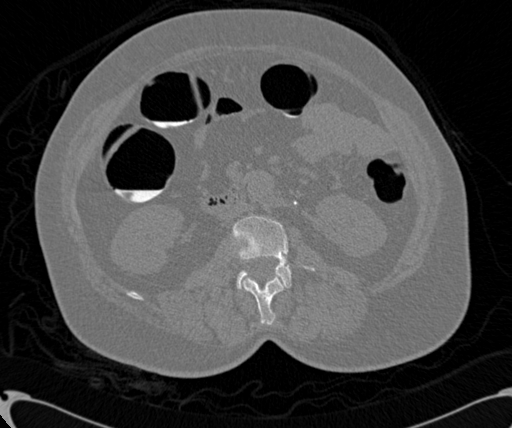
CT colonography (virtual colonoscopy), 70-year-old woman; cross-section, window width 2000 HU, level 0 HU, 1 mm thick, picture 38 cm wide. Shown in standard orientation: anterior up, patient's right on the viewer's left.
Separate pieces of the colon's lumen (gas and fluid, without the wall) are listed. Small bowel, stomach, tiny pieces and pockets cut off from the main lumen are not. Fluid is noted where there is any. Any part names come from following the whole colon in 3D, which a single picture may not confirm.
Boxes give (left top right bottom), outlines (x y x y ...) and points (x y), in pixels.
The fluid lies against the back wall of the bowel, so the patient is supine (face up).
The slice lies about 5 cm above the iliac crests. The open lumen of the colon shows in 6 places.
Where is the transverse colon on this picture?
On the patient's right, (141 72 196 126), 3.6 cm wide, about 10% fluid, tagged bright, near 880 HU, up to 5 mm deep, fluid at (151 120 189 126); on the patient's right, (198 79 209 107), 0.6 cm wide; near the midline, (261 65 316 114), 3.2 cm wide.
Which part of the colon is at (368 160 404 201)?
Descending colon, 1.9 cm wide.
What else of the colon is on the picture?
Ascending colon, on the patient's right, (103 125 130 153), 0.6 cm wide.
Ascending colon, on the patient's right, (106 129 174 201), 4.2 cm wide, about 10% fluid, tagged (860 HU), up to 10 mm deep, fluid at (115 188 161 201).
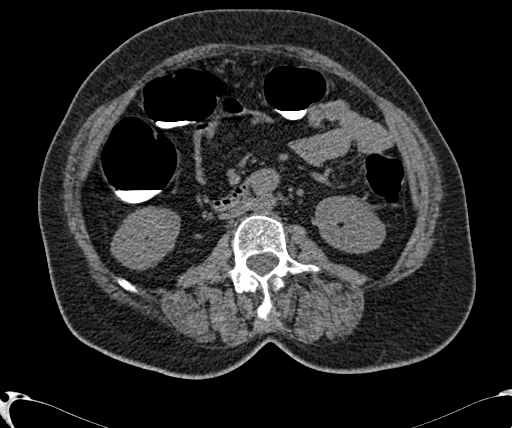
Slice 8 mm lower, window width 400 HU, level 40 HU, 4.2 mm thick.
4 separate pieces of colon lumen.
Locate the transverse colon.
On the patient's right, (145 71 214 127), 3.5 cm wide, fluid fills about 5%, contrast-tagged, about 910 HU, up to 7 mm deep, fluid at (156 119 193 127); near the midline, (265 68 324 118), 2.9 cm wide, fluid fills about 10%, tagged (1020 HU), up to 8 mm deep, fluid at (279 108 304 118).
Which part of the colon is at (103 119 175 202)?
Ascending colon, 4.3 cm wide, fluid fills about 10%, tagged (850 HU), up to 11 mm deep, fluid at (120 188 159 202).
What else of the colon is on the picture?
Descending colon, on the patient's left, (368 156 402 193), 2.2 cm wide.
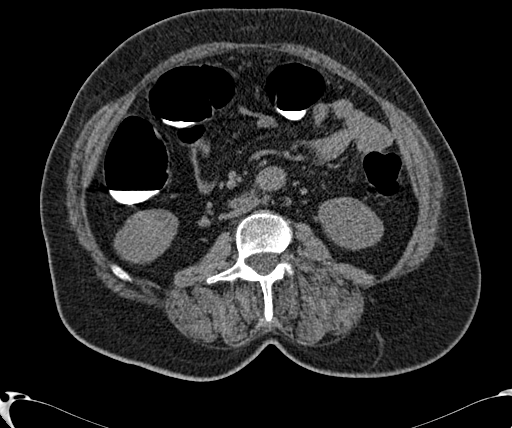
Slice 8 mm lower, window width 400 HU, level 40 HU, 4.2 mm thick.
Colon lumen: 6 pieces.
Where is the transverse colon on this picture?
On the patient's right, (152 67 209 125), 3.2 cm wide, fluid fills about 5%, tagged bright, near 810 HU, up to 6 mm deep, fluid at (164 118 190 125); on the patient's right, outline (204 66 218 70 229 79 231 85 230 94 226 101 219 106 215 105 208 91 203 75), 1.8 cm wide; near the midline, (268 71 278 89), 0.4 cm wide; near the midline, (279 64 322 118), 3.0 cm wide, 10% of it is fluid, tagged (1180 HU), up to 8 mm deep, fluid at (279 108 303 118).
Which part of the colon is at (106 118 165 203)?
Ascending colon, 4.3 cm wide, 15% of it is fluid, contrast-tagged, about 870 HU, up to 11 mm deep, fluid at (111 189 157 203).
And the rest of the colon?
Descending colon, on the patient's left, (364 153 399 183), 1.9 cm wide.